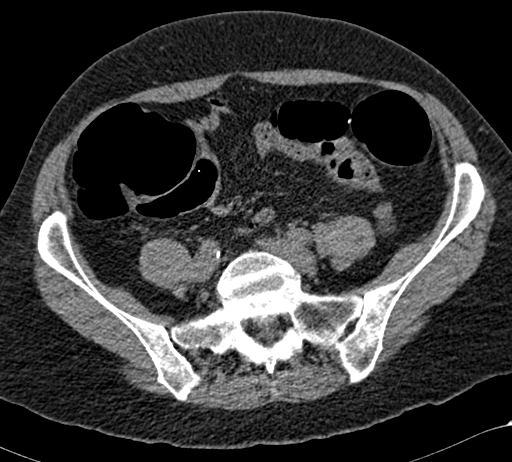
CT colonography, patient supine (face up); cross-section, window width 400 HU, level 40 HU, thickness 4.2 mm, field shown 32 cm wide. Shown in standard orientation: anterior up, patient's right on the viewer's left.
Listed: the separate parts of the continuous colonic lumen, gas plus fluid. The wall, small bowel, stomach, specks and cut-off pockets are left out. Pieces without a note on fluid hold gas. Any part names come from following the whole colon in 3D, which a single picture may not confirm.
Positions are pixels; a box gives two corners and an outline is an SVG path.
Height: about 4 cm below the iliac crests. Colon lumen: 3 pieces.
Cecum near the ascending colon, on the patient's right, at x1=75 y1=104 x2=193 y2=216: 4.5 cm wide. Transverse colon, on the patient's left, at x1=279 y1=102 x2=345 y2=140: 2.1 cm wide. Junction of the sigmoid and descending colon, on the patient's left, at x1=354 y1=92 x2=429 y2=163: 3.8 cm wide.